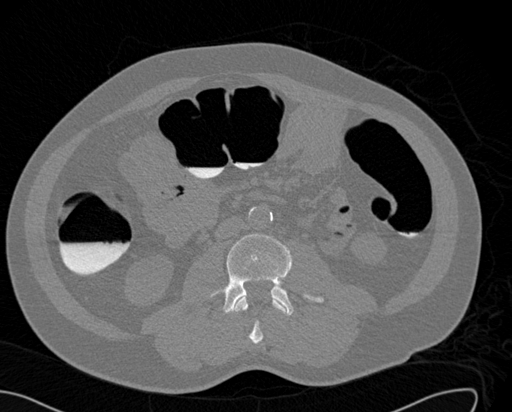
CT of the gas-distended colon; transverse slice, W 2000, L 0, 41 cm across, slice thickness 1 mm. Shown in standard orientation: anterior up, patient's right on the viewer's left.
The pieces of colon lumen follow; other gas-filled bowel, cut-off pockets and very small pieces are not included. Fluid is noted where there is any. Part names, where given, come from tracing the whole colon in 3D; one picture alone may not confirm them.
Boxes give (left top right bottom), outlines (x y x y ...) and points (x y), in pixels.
Patient supine (face up): fluid settles along the posterior wall.
The slice lies about 4 cm above the top of the iliac crests. 4 separate pieces of colon lumen.
Colon, on the patient's right, at (59 193 130 274): 5.1 cm wide, about 45% fluid, tagged bright, near 660 HU, up to 28 mm deep, fluid at (60 240 129 274). Colon, on the patient's right, at (159 86 283 177): 4.4 cm wide, fluid fills about 5%, tagged (750 HU), up to 10 mm deep, fluid at (235 161 262 168) and (183 165 222 177). Colon, on the patient's left, at outline (372 119 400 135 427 176 430 216 413 237 401 235 389 222 398 202 352 158 346 144 345 136 350 129): 4.0 cm wide, a little fluid, tagged (380 HU), up to 6 mm deep, fluid at (399 231 419 237). Colon, on the patient's left, at (372 198 389 219): 1.4 cm wide.